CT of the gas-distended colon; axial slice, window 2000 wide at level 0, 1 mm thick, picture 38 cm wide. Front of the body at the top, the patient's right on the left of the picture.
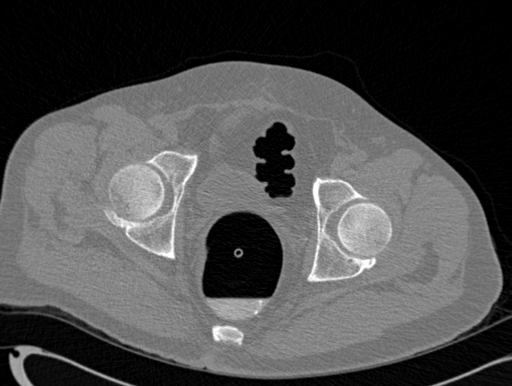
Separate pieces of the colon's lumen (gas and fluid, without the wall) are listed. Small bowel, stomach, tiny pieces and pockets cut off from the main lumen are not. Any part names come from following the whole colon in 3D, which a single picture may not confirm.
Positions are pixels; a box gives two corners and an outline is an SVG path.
The fluid lies against the posterior wall of the bowel, so the patient is supine (face up).
Height: about 13 cm below the iliac crests. The open lumen of the colon shows in 2 places.
1. Rectum, near the midline: x1=203 y1=213 x2=281 y2=321; 5.5 cm wide; 20% of it is fluid, tagged bright, near 300 HU, up to 20 mm deep, fluid at x1=204 y1=295 x2=270 y2=321.
2. Sigmoid colon, near the midline: x1=254 y1=123 x2=294 y2=196; 1.7 cm wide; gas-filled, no fluid.